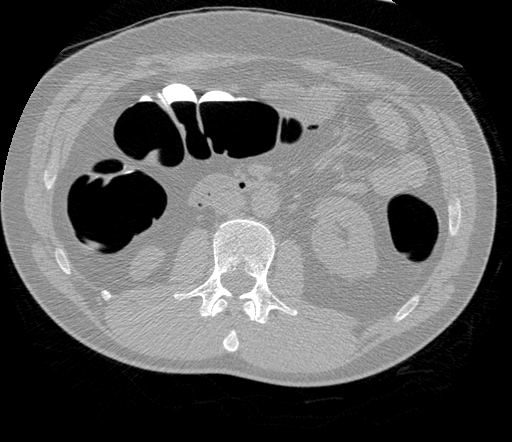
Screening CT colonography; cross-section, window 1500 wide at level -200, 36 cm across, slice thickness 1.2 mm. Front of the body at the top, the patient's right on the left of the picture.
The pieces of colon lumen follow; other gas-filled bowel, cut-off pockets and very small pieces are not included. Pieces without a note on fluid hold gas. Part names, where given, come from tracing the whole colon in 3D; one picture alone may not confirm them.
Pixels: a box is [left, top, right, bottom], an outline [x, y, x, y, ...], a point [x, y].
Patient prone (face down): fluid settles along the anterior wall.
The slice lies about 7 cm above the top of the iliac crests. 5 separate pieces of colon lumen.
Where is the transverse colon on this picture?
On the patient's right, outline [175, 83, 188, 86, 196, 98, 221, 91, 269, 106, 278, 117, 274, 144, 257, 154, 234, 157, 225, 148, 216, 152, 207, 136, 210, 154, 197, 158, 188, 150, 187, 130, 173, 103, 157, 101, 179, 134, 182, 159, 175, 165, 162, 164, 158, 147, 139, 159, 124, 152, 114, 136, 120, 116, 144, 95, 169, 95, 170, 85], 3.9 cm wide, fluid fills about 10%, tagged (1270 HU), fluid at [139, 83, 251, 103]; on the patient's left, [281, 119, 300, 142], 1.2 cm wide.
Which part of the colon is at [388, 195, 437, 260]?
Descending colon, 3.3 cm wide.
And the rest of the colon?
Ascending colon, on the patient's right, [68, 171, 166, 252], 4.1 cm wide.
Cecum-ascending junction, on the patient's right, [94, 160, 122, 172], 0.9 cm wide.
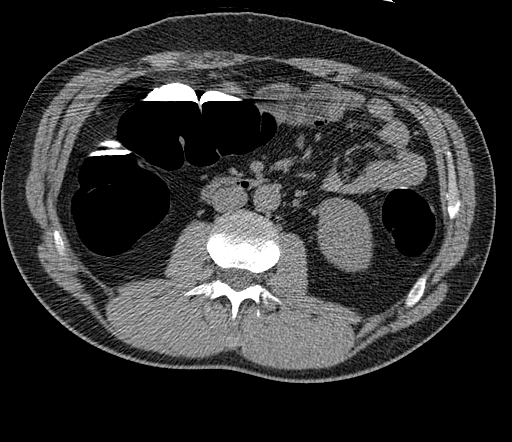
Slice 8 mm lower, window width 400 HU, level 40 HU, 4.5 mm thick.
The open lumen of the colon shows in 4 places.
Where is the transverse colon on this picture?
On the patient's right, [120, 84, 258, 169], 3.8 cm wide, 15% of it is fluid, tagged (1520 HU), up to 14 mm deep, fluid at [145, 84, 240, 103]; near the midline, [262, 117, 273, 139], 0.7 cm wide.
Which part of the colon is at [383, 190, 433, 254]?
Descending colon, 2.6 cm wide.
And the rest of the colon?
Ascending colon near the cecum, on the patient's right, [74, 149, 168, 254], 4.1 cm wide, a little fluid, tagged bright, near 1380 HU, up to 6 mm deep, fluid at [92, 149, 127, 156].
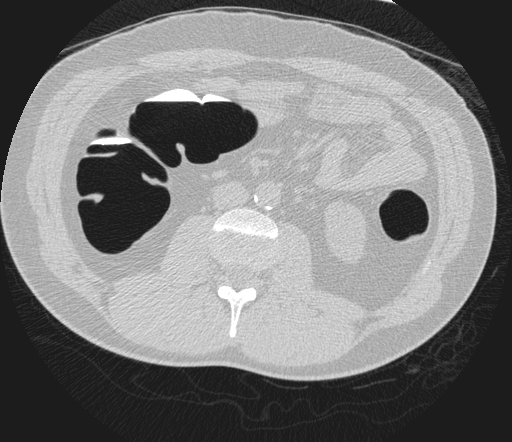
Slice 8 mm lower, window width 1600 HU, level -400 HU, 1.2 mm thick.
The open lumen of the colon shows in 3 places.
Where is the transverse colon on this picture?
On the patient's right, [130, 90, 256, 166], 4.1 cm wide, about 10% fluid, tagged bright, near 1170 HU, up to 11 mm deep, fluid at [148, 90, 225, 105].
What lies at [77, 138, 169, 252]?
Ascending colon near the cecum, 4.0 cm wide, a little fluid, contrast-tagged, about 1850 HU, up to 6 mm deep, fluid at [93, 138, 129, 145].
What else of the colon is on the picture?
Descending colon, on the patient's left, [380, 190, 427, 239], 3.0 cm wide.